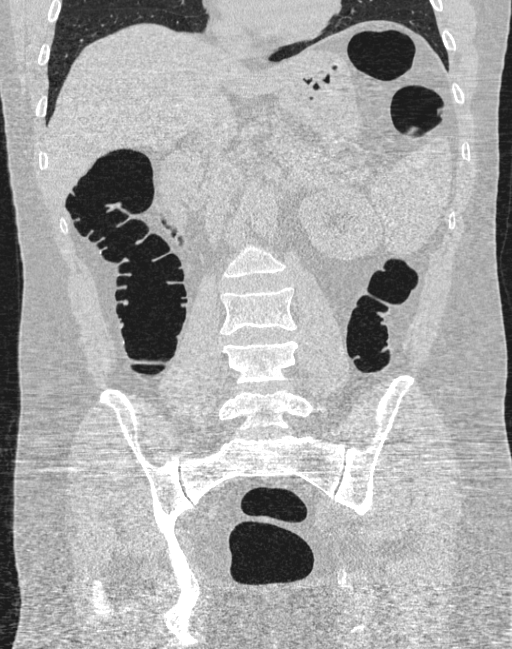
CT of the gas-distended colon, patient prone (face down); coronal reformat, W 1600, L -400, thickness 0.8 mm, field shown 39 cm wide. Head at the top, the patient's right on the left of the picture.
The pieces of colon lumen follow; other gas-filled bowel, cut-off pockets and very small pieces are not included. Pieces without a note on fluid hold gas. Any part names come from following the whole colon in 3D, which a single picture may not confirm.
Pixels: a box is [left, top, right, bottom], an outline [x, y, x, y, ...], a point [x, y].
Colon lumen: 8 pieces.
| Part | Side | Place | Width |
| --- | --- | --- | --- |
| colon | on the patient's right | outline [119, 150, 148, 159, 152, 198, 140, 212, 123, 208, 120, 200, 105, 203, 105, 212, 127, 216, 115, 228, 143, 222, 147, 231, 133, 243, 158, 236, 169, 249, 150, 260, 173, 254, 183, 275, 165, 281, 182, 284, 180, 298, 186, 299, 179, 303, 184, 319, 168, 359, 129, 356, 117, 313, 118, 304, 125, 307, 129, 300, 115, 295, 128, 287, 117, 280, 132, 275, 119, 271, 130, 259, 105, 258, 108, 247, 98, 243, 106, 237, 91, 240, 93, 229, 82, 235, 74, 223, 80, 217, 73, 218, 66, 207, 96, 161] | 4.3 cm |
| colon | on the patient's right | [132, 365, 163, 373] | 0.6 cm |
| rectum | near the midline | [229, 522, 313, 584] | 4.5 cm |
| colon | near the midline | [242, 488, 306, 521] | 2.2 cm |
| colon | on the patient's left | [347, 296, 388, 371] | 2.9 cm |
| colon | on the patient's left | [348, 31, 414, 79] | 3.6 cm |
| colon | on the patient's left | [368, 259, 417, 302] | 2.6 cm |
| colon | on the patient's left | [391, 86, 442, 134] | 3.0 cm |